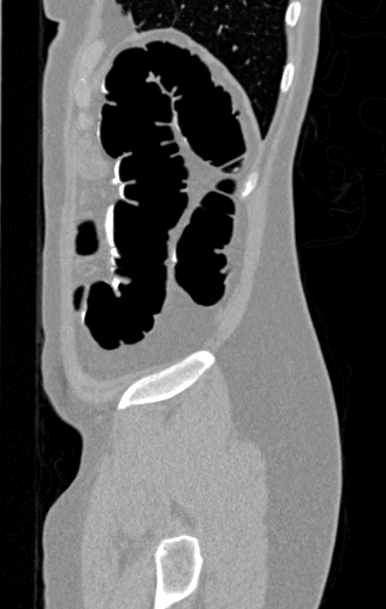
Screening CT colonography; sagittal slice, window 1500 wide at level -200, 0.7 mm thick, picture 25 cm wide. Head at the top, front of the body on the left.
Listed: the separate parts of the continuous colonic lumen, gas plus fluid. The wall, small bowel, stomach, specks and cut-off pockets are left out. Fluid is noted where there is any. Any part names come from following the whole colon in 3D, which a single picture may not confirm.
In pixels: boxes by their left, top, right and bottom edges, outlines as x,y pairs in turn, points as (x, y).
Position: prone, as the fluid layers on the front side.
The plane lies 12 cm left of the midline. 5 separate pieces of colon lumen.
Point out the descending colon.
Stretch from the descending colon to the transverse colon, outline (155,41,198,57,214,87,227,92,244,151,219,166,198,155,179,124,178,86,167,90,160,74,147,72,145,82,155,83,170,100,170,121,153,123,172,132,173,138,159,145,176,143,178,150,168,156,183,160,187,175,178,191,187,200,166,231,165,293,152,326,138,341,119,339,117,347,107,349,85,322,88,298,92,284,108,284,119,298,119,284,132,281,111,263,105,221,111,205,122,201,138,207,139,202,122,197,119,182,112,180,118,160,133,152,112,157,97,129,104,105,117,105,106,97,116,57,129,49,147,51), 3.8 cm wide, a little fluid, contrast-tagged, about 830 HU, fluid at (l=97, t=126, r=100, b=139), (l=112, t=160, r=126, b=197) and (l=105, t=205, r=120, b=265); (l=173, t=192, r=233, b=305), 2.8 cm wide, almost all gas; (l=217, t=180, r=234, b=192), 0.8 cm wide.
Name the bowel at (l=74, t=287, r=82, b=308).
Transverse colon, 0.5 cm wide.
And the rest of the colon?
Transverse colon, (l=76, t=221, r=97, b=254), 1.3 cm wide.